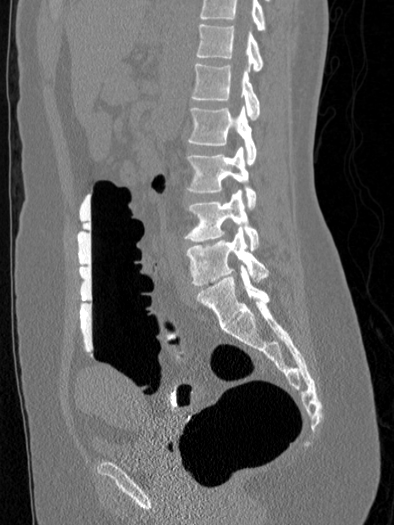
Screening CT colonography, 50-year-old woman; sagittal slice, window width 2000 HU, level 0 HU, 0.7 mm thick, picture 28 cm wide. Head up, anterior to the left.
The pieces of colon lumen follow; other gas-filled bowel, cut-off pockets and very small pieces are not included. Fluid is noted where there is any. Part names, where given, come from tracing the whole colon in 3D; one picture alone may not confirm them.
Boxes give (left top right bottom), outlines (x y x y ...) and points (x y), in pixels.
Patient prone (lying on the front): fluid settles along the anterior wall.
The plane lies 2 cm left of the midline. The open lumen of the colon shows in 4 places.
1. Transverse colon: (77 181 160 393); 4.8 cm wide; about 15% fluid, tagged bright, near 920 HU, up to 13 mm deep, fluid at (77 194 94 357).
2. Sigmoid colon: (169 385 190 407); 1.2 cm wide; fluid fills about 40%, tagged (1060 HU), up to 7 mm deep, fluid at (169 386 178 407).
3. Rectum: (179 382 301 486); 5.6 cm wide; gas-filled; some tagged residue lies along the wall.
4. Rectosigmoid region: (211 345 252 381); 2.4 cm wide.